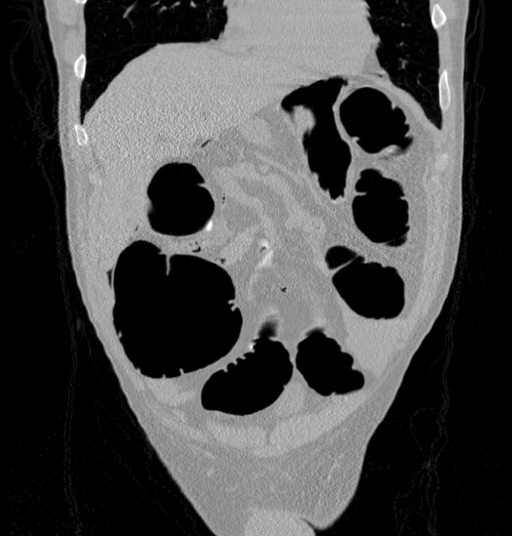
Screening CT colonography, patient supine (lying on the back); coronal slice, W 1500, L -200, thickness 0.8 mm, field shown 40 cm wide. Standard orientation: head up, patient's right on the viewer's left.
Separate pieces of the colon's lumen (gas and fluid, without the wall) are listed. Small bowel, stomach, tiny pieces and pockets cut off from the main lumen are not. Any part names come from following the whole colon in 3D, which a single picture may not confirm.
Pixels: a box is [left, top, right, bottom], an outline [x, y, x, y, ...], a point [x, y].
The open lumen of the colon shows in 8 places.
Cecum, on the patient's right, at [113, 241, 241, 377]: 7.4 cm wide, gas only. Transverse colon near the right colic (hepatic) flexure, on the patient's right, at [148, 163, 213, 235]: 4.3 cm wide, gas-filled, no fluid. Sigmoid colon, near the midline, at outline [266, 327, 272, 331, 267, 338, 281, 344, 292, 367, 278, 396, 263, 408, 244, 414, 205, 408, 202, 390, 206, 382, 220, 370, 226, 373, 228, 365, 235, 366, 237, 359, 245, 360, 245, 354, 253, 354, 255, 340]: 4.0 cm wide, gas-filled, no fluid. Sigmoid colon, on the patient's left, at outline [314, 331, 333, 339, 339, 346, 339, 351, 351, 357, 350, 368, 359, 372, 363, 378, 360, 387, 345, 393, 333, 390, 328, 395, 322, 395, 309, 385, 297, 367, 296, 358, 299, 343]: 3.5 cm wide, no fluid. Transverse colon, on the patient's left, at outline [334, 247, 344, 247, 350, 252, 354, 253, 354, 257, 330, 268, 329, 262, 326, 258, 329, 250]: 1.4 cm wide, gas-filled, no fluid. Transverse colon, on the patient's left, at [333, 256, 403, 318]: 4.0 cm wide, no fluid. Splenic flexure running into the transverse colon, on the patient's left, at [340, 87, 411, 152]: 3.8 cm wide, no fluid. Transverse colon, on the patient's left, at [352, 169, 408, 245]: 3.9 cm wide, filled with gas.